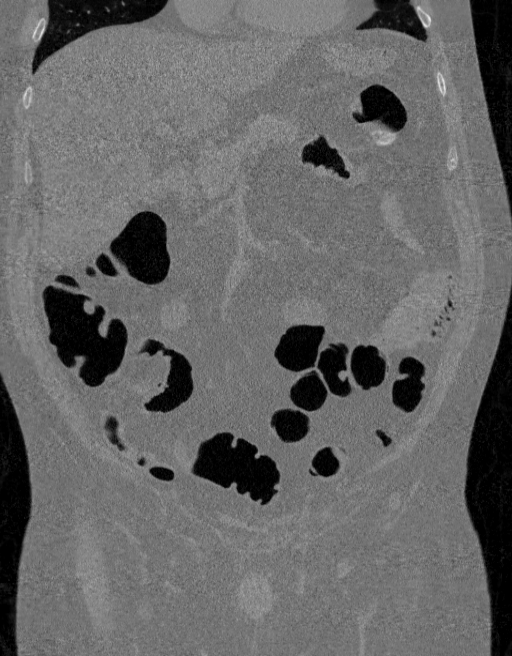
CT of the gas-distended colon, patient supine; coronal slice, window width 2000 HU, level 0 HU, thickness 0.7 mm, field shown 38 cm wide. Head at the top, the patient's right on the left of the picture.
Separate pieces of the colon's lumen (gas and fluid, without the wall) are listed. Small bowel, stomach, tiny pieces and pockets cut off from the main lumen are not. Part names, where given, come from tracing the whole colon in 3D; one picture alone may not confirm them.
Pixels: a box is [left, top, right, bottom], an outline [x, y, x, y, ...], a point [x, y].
Colon lumen: 8 pieces.
| Part | Side | Place | Width | Content |
| --- | --- | --- | --- | --- |
| colon | on the patient's right | outline [48, 287, 86, 296, 88, 299, 83, 300, 82, 309, 89, 316, 101, 307, 103, 314, 96, 329, 103, 338, 107, 337, 113, 320, 122, 323, 126, 341, 120, 362, 100, 383, 90, 385, 80, 376, 87, 360, 84, 354, 75, 354, 69, 366, 50, 340, 52, 330, 44, 298] | 3.3 cm | gas only |
| colon | on the patient's right | [58, 276, 75, 285] | 0.6 cm | gas only |
| colon | on the patient's right | [97, 255, 115, 275] | 0.9 cm | gas-filled, no fluid |
| colon | on the patient's right | [111, 212, 169, 284] | 3.5 cm | gas only |
| colon | near the midline | outline [220, 433, 231, 434, 231, 448, 235, 448, 238, 439, 242, 439, 255, 447, 255, 459, 266, 456, 274, 462, 278, 481, 273, 483, 272, 489, 276, 491, 265, 503, 261, 498, 253, 499, 248, 490, 239, 492, 238, 484, 234, 481, 225, 487, 195, 473, 194, 466, 201, 455, 201, 445] | 2.8 cm | no fluid |
| colon | on the patient's left | [313, 447, 338, 475] | 1.6 cm | filled with gas |
| colon | on the patient's left | outline [372, 86, 383, 87, 391, 92, 403, 107, 406, 120, 398, 130, 396, 127, 389, 125, 388, 122, 385, 123, 382, 121, 382, 116, 379, 116, 378, 119, 375, 118, 361, 122, 356, 119, 356, 115, 365, 117, 361, 93] | 2.2 cm | no fluid |
| colon | on the patient's left | [393, 357, 423, 411] | 2.0 cm | filled with gas |